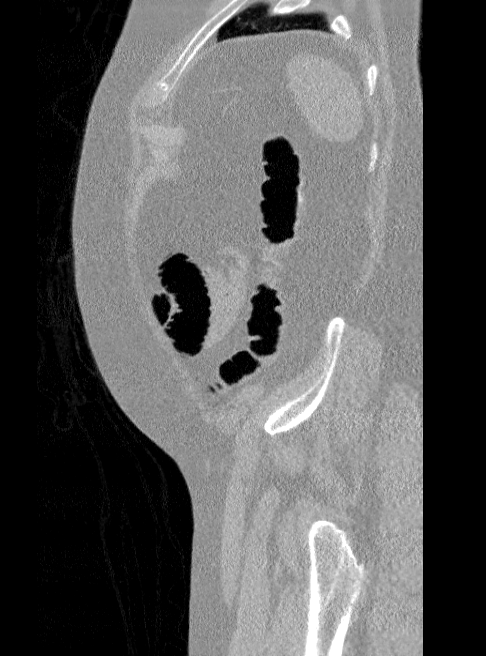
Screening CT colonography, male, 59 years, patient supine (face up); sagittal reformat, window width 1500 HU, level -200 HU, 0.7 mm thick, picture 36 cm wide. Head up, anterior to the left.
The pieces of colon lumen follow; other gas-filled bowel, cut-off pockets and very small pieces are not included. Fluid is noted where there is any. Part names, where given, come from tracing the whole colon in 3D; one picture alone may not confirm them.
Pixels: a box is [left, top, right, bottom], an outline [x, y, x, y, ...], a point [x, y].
The plane lies 13 cm left of the midline. 3 separate pieces of colon lumen.
1. Colon: outline [242, 351, 247, 352, 257, 363, 252, 371, 247, 372, 246, 374, 245, 372, 236, 381, 234, 380, 230, 383, 227, 382, 220, 374, 220, 367, 227, 361, 232, 362, 232, 357, 238, 352]; 1.5 cm wide.
2. Colon: [248, 286, 280, 354]; 2.0 cm wide.
3. Colon: [261, 139, 298, 242]; 2.4 cm wide.